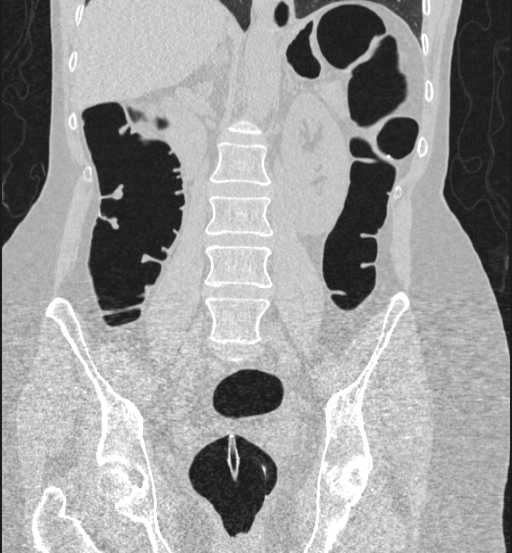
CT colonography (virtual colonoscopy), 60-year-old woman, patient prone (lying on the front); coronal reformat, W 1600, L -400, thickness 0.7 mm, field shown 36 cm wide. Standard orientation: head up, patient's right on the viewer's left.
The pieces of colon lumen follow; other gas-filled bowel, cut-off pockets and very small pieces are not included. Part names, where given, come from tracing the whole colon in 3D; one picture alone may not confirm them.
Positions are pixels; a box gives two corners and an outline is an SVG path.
Colon lumen: 8 pieces.
Ascending colon near the right colic (hepatic) flexure, on the patient's right, at outline M110 102L125 118L120 135L129 129L145 145L163 142L167 154L176 157L179 166L171 171L179 173L181 188L173 194L182 195L183 204L179 228L171 230L174 238L160 247L165 257L141 255L142 264L160 265L154 281L136 296L142 301L102 308L89 264L93 232L98 218L113 230L120 227L101 204L121 199L124 184L101 194L83 113Z: 4.2 cm wide, gas-filled, no fluid. Ascending colon near the cecum, on the patient's right, at outline M133 309H138L139 314L135 319L130 321L118 324H110L104 318V316L106 315L129 312Z: 0.8 cm wide, no fluid. Rectum, near the midline, at outline M226 436L227 447L223 448L233 481H238L241 458L237 436L266 454L276 469L274 484L263 495L249 528L234 535L228 533L221 513L197 491L189 475L202 449Z: 2.8 cm wide, almost all gas. Sigmoid colon near the rectum, near the midline, at x1=214 y1=370 x2=282 y2=417: 3.2 cm wide, no fluid. Left colic (splenic) flexure, on the patient's left, at x1=317 y1=5 x2=384 y2=67: 3.8 cm wide, no fluid. Descending colon, on the patient's left, at outline M353 139L367 143L379 160L393 167L394 178L390 190L385 192V216L380 227L374 233H359L361 238L375 240L374 260L359 264L361 269L374 267L373 286L359 303L344 308L332 296H345L346 292L329 288L324 278L325 244L345 206L352 164L379 161L353 155Z: 2.9 cm wide, filled with gas. Descending colon, on the patient's left, at outline M387 36H391L395 42L396 68L403 76L404 97L390 112L372 123L361 125L351 117L349 83L354 69L373 57Z: 3.7 cm wide, filled with gas. Descending colon, on the patient's left, at x1=377 y1=118 x2=417 y2=158: 2.5 cm wide, gas-filled, no fluid.